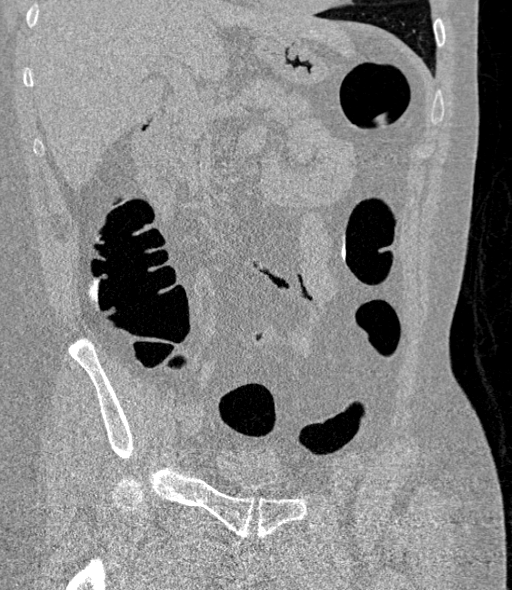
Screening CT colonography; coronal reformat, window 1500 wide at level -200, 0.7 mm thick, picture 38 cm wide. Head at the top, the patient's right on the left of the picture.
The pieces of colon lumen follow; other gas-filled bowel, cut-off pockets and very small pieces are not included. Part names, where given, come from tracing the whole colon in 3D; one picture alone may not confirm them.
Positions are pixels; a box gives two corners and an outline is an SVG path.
The fluid lies against the right wall of the bowel, so the patient is in right lateral decubitus.
8 separate pieces of colon lumen.
| Part | Side | Place | Width | Content |
| --- | --- | --- | --- | --- |
| stretch from the ascending colon to the cecum | on the patient's right | outline M131 200L145 201L154 215L151 222L131 234L156 229L164 239L161 246L144 251L165 250L167 259L146 270L153 272L166 265L174 270V283L157 292L164 293L177 285L184 289L189 330L180 342L139 336L115 326L108 318L116 312L115 307L103 311L92 297V283L98 277L91 271V261L106 260L94 245L105 242L100 240L99 233L109 212Z | 3.9 cm | a little fluid, tagged bright, near 600 HU, up to 7 mm deep, fluid at x1=92 y1=278 x2=100 y2=303 |
| cecum | on the patient's right | x1=133 y1=342 x2=173 y2=367 | 1.8 cm | no fluid |
| cecum | on the patient's right | x1=168 y1=356 x2=185 y2=367 | 0.8 cm | filled with gas |
| upper rectum or lowest sigmoid colon | near the midline | x1=219 y1=384 x2=275 y2=436 | 3.6 cm | no fluid |
| sigmoid colon | on the patient's left | outline M354 402H359L364 411L359 419L356 433L340 448L320 454L312 452L300 442L299 436L305 426L322 424L344 412Z | 2.2 cm | gas-filled, no fluid |
| splenic flexure | on the patient's left | x1=340 y1=63 x2=409 y2=127 | 3.9 cm | filled with gas |
| descending colon | on the patient's left | x1=346 y1=198 x2=395 y2=284 | 3.4 cm | gas-filled; some tagged residue lies along the wall |
| sigmoid colon | on the patient's left | x1=355 y1=300 x2=400 y2=355 | 2.6 cm | gas-filled, no fluid |